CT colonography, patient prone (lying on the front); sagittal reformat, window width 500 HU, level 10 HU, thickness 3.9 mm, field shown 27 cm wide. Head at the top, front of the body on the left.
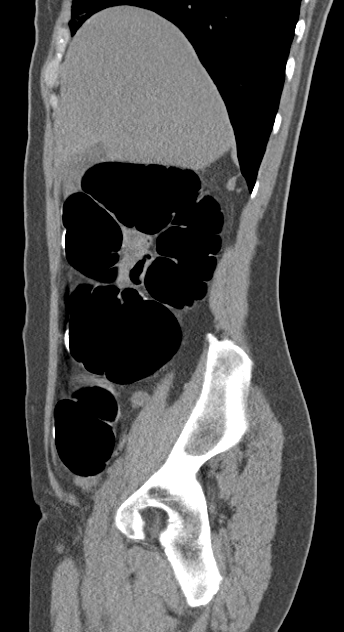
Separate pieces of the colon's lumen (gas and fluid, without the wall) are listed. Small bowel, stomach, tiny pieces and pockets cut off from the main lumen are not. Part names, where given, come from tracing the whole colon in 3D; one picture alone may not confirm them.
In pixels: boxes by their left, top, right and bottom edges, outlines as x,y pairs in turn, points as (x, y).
The plane lies 7 cm right of the midline. 4 separate pieces of colon lumen.
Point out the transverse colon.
(l=56, t=388, r=115, b=474), 4.0 cm wide, gas-filled; some tagged residue lies along the wall; (l=60, t=194, r=121, b=280), 3.8 cm wide, gas-filled; some tagged residue lies along the wall.
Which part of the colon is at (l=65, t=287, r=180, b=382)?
Ascending colon near the cecum, 5.7 cm wide, under 5% fluid, tagged (740 HU), up to 4 mm deep, fluid at (l=65, t=332, r=69, b=346).
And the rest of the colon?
Hepatic flexure running into the ascending colon, outline (108,163,189,171,198,181,198,188,192,193,193,204,205,199,215,203,221,220,217,232,209,234,218,238,218,248,206,254,214,263,210,277,200,281,204,284,200,297,177,306,159,300,148,290,148,271,158,258,175,265,180,263,174,255,158,251,159,237,171,227,185,229,189,225,174,222,177,210,170,211,167,222,153,233,139,229,136,221,131,225,122,222,83,187,91,169), 4.3 cm wide, gas only.